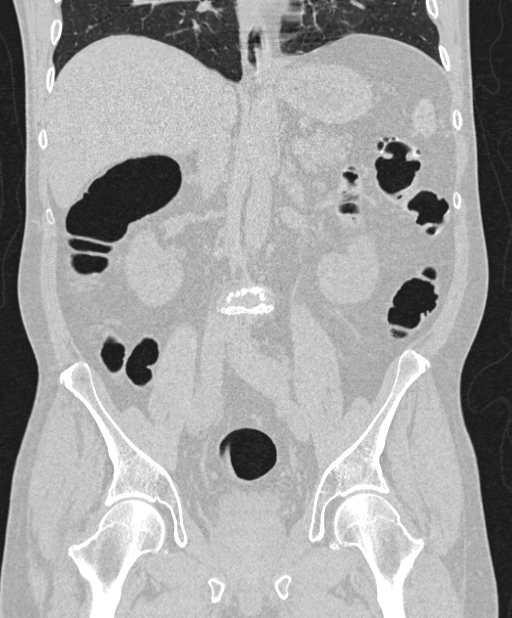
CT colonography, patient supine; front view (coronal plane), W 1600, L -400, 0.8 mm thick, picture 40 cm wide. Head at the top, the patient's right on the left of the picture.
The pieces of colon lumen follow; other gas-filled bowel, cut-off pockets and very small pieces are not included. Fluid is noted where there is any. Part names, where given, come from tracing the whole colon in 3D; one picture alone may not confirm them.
Pixels: a box is [left, top, right, bottom], an outline [x, y, x, y, ...], a point [x, y].
The open lumen of the colon shows in 8 places.
1. Right colic (hepatic) flexure running into the ascending colon, on the patient's right: outline [151, 156, 167, 157, 178, 165, 180, 183, 170, 200, 130, 221, 115, 240, 68, 231, 70, 209, 83, 199, 96, 179, 128, 160]; 4.4 cm wide.
2. Ascending colon, on the patient's right: outline [73, 239, 92, 242, 93, 244, 108, 247, 109, 250, 107, 252, 101, 252, 75, 249, 70, 245, 70, 240]; 0.8 cm wide.
3. Ascending colon, on the patient's right: [73, 255, 106, 272]; 1.4 cm wide.
4. Upper rectum or lowest sigmoid colon, near the midline: [220, 429, 275, 479]; 3.5 cm wide.
5. Descending colon, on the patient's left: outline [391, 142, 401, 143, 407, 149, 404, 156, 405, 161, 418, 162, 419, 167, 414, 171, 414, 175, 408, 185, 393, 192, 388, 192, 380, 185, 377, 178, 378, 170, 375, 165, 379, 158, 389, 160, 394, 157, 394, 153, 386, 149, 387, 145]; 2.5 cm wide.
6. Descending colon, on the patient's left: [388, 278, 436, 327]; 2.6 cm wide.
7. Descending colon, on the patient's left: outline [422, 191, 435, 194, 438, 201, 443, 198, 447, 204, 447, 208, 442, 215, 440, 222, 426, 221, 421, 224, 416, 221, 420, 214, 417, 210, 410, 209, 408, 205, 413, 198]; 1.8 cm wide.
8. Descending colon, on the patient's left: [423, 268, 434, 278]; 0.7 cm wide.